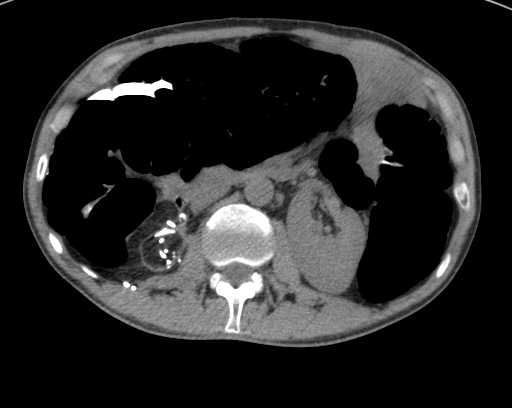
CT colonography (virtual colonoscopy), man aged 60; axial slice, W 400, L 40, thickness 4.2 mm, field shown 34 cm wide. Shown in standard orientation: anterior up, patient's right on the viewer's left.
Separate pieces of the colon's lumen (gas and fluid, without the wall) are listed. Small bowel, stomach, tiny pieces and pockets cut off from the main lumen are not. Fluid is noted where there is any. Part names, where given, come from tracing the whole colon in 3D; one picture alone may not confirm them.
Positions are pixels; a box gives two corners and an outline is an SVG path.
The fluid lies against the front wall of the bowel, so the patient is prone (face down).
Height: about 9 cm above the iliac crests. 5 separate pieces of colon lumen.
1. Transverse colon running into the hepatic flexure, on the patient's right: outline M157 81L171 85L174 101L175 84L197 85L202 104L208 85L231 88L237 101L240 90H250L257 95L256 114L240 128L223 127L227 136L218 160L193 155L189 137L185 152L177 151L179 164L158 173L153 156L146 171L137 169L115 142L104 155L121 166L113 172L122 176L101 181L102 190L60 230L51 211L76 198L51 206L45 200L58 138L94 94Z; 4.7 cm wide; 5% of it is fluid, tagged bright, near 1070 HU, up to 15 mm deep, fluid at x1=88 y1=81 x2=171 y2=102.
2. Ascending colon near the hepatic flexure, on the patient's right: outline M128 180L140 181L152 190L154 195L150 210L121 237V259L114 264L91 259L69 239L68 233L75 224L85 225L94 208Z; 2.8 cm wide.
3. Descending colon, on the patient's left: x1=359 y1=173 x2=448 y2=299; 4.8 cm wide.
4. Transverse colon, on the patient's left: outline M405 107L421 111L426 116L419 128L420 132L432 123L437 128L436 138H441L443 141V147L420 166L402 159L383 133L381 124L383 115L389 110H394L391 121V126L394 127L400 110Z; 2.2 cm wide.
5. Transverse colon, on the patient's left: outline M442 153L445 154V161L440 167L442 169L446 167L447 168L448 179L446 183L438 185L432 181V177L429 174L425 173L424 170Z; 1.1 cm wide.
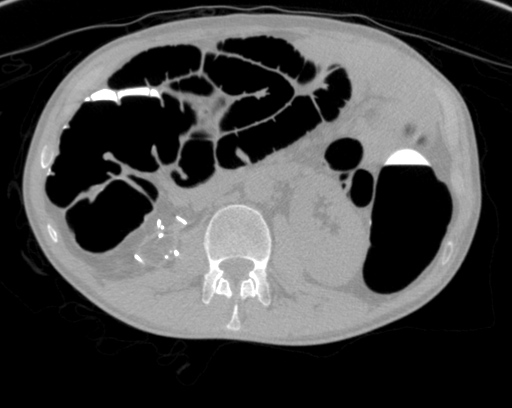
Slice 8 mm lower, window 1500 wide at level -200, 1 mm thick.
4 separate pieces of colon lumen.
1. Transverse colon running into the hepatic flexure, on the patient's right: outline M140 87L157 91L162 108L165 94L178 102L182 113L185 104L193 113L194 122L177 136L175 158L163 162L153 143L150 155L157 167L148 171L131 166L107 150L101 157L118 165V173L106 171L109 177L81 190L65 206L53 202L46 190L47 179L56 173L52 166L61 153V136L70 128L85 98L103 89L117 92Z; 4.4 cm wide; fluid fills about 5%, contrast-tagged, about 960 HU, up to 13 mm deep, fluid at x1=84 y1=87 x2=159 y2=105.
2. Ascending colon, on the patient's right: outline M117 180L143 195L151 209L112 247L102 251L86 249L77 241L67 220V212L82 200L93 203L108 185Z; 3.2 cm wide.
3. Ascending colon, on the patient's right: x1=131 y1=176 x2=156 y2=199; 0.6 cm wide.
4. Descending colon, on the patient's left: x1=363 y1=148 x2=451 y2=292; 5.1 cm wide; fluid fills about 5%, tagged bright, near 800 HU, up to 13 mm deep, fluid at x1=384 y1=148 x2=429 y2=167.
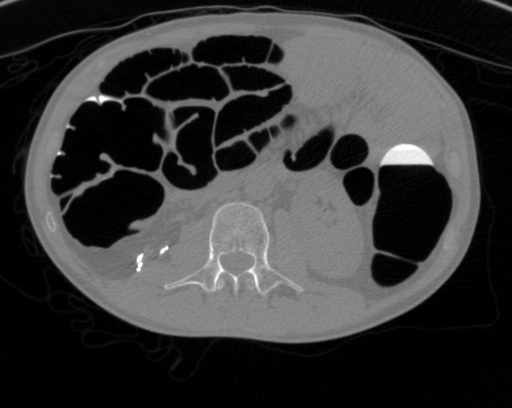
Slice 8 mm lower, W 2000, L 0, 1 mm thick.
4 separate pieces of colon lumen.
1. Transverse colon near the hepatic flexure, on the patient's right: outline M100 95L114 99L122 111L127 107L125 100L141 98L163 112V137L155 131L151 135L152 143L161 149L158 166L147 170L123 165L102 151L98 159L109 165L106 171H97L90 179L58 194L52 188V179L62 175L52 171L57 157L66 154L62 149L66 131L76 129L70 121L88 97Z; 3.5 cm wide; under 5% fluid, contrast-tagged, about 640 HU, up to 8 mm deep, fluid at x1=85 y1=95 x2=114 y2=106.
2. Ascending colon, on the patient's right: outline M122 170L156 181L163 191L159 206L153 213L132 220L127 229L133 232L108 246L84 244L69 231L63 216L74 199Z; 3.8 cm wide.
3. Descending colon, on the patient's left: x1=372 y1=254 x2=416 y2=285; 1.9 cm wide.
4. Descending colon, on the patient's left: x1=373 y1=144 x2=450 y2=261; 4.8 cm wide; fluid fills about 15%, contrast-tagged, about 840 HU, up to 16 mm deep, fluid at x1=381 y1=144 x2=432 y2=167.